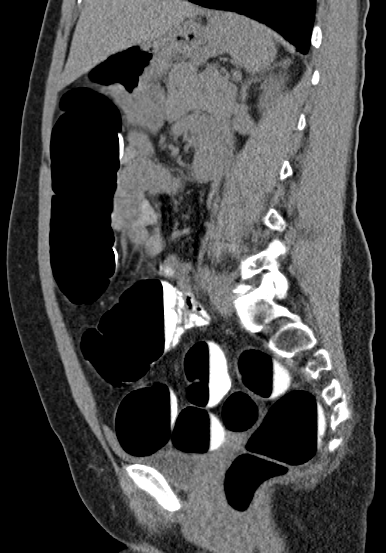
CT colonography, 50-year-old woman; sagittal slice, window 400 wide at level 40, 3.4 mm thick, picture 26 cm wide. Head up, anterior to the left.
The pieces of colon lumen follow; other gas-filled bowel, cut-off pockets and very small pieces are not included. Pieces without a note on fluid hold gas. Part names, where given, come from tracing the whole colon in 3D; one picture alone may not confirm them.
In pixels: boxes by their left, top, right and bottom edges, outlines as x,y pairs in turn, points as (x, y).
The fluid lies against the posterior wall of the bowel, so the patient is supine (lying on the back).
The plane lies 3 cm left of the midline. Colon lumen: 9 pieces.
Transverse colon at (l=51, t=90, r=123, b=302): 4.6 cm wide, a little fluid, tagged (710 HU), up to 5 mm deep, fluid at (l=116, t=135, r=123, b=154). Transverse colon at outline (161,279,176,288,178,296,185,300,177,324,184,327,184,332,177,342,162,349,155,360,142,363,146,369,138,378,106,378,85,354,83,337,93,330,102,339,106,335,99,326,103,316,122,302,124,294,140,282): 4.4 cm wide, 20% of it is fluid, tagged bright, near 410 HU, up to 20 mm deep, fluid at (l=158, t=279, r=186, b=349). Sigmoid colon at (l=117, t=386, r=176, b=454): 3.5 cm wide, fluid fills about 5%, tagged (270 HU), up to 7 mm deep, fluid at (l=167, t=389, r=176, b=413). Sigmoid colon at (l=174, t=408, r=223, b=451): 2.6 cm wide, about 25% fluid, tagged (340 HU), up to 12 mm deep, fluid at (l=206, t=417, r=223, b=450). Sigmoid colon at (l=186, t=343, r=231, b=404): 2.3 cm wide, about 55% fluid, tagged (400 HU), up to 18 mm deep, fluid at (l=205, t=345, r=231, b=404). Sigmoid colon at (l=223, t=393, r=254, b=429): 2.0 cm wide. Rectum at outline (242,455,249,455,285,469,259,481,252,489,245,505,238,508,229,499,226,482,229,470): 2.1 cm wide. Sigmoid colon at (l=240, t=352, r=290, b=395): 2.4 cm wide, fluid fills about 35%, tagged (260 HU), up to 15 mm deep, fluid at (l=269, t=359, r=290, b=395). Rectum at (l=247, t=392, r=324, b=463): 3.9 cm wide, 10% of it is fluid, near 200 HU, up to 7 mm deep, fluid at (l=314, t=402, r=324, b=453).